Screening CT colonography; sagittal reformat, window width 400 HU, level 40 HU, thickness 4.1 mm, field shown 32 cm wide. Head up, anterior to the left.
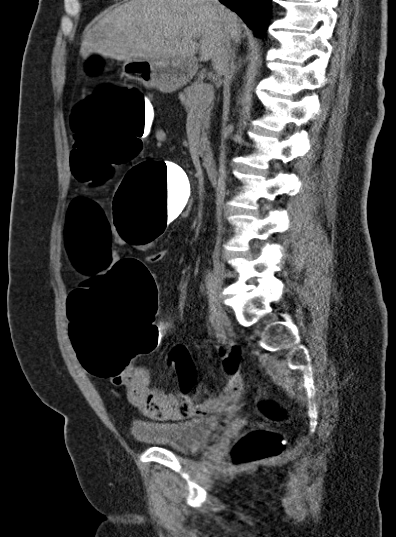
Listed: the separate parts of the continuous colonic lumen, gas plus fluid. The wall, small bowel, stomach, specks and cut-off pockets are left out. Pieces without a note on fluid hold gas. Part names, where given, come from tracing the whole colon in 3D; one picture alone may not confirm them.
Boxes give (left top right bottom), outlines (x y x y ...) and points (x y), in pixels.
The fluid lies against the back wall of the bowel, so the patient is supine.
The plane lies 2 cm right of the midline. The open lumen of the colon shows in 5 places.
Sigmoid colon at (66 200 109 272): 3.5 cm wide. Cecum at (67 259 157 376): 6.4 cm wide. Transverse colon at (71 89 152 181): 4.7 cm wide, fluid fills about 5%, tagged bright, near 940 HU, up to 10 mm deep, fluid at (141 98 152 135). Transverse colon at (114 161 189 243): 5.3 cm wide, fluid fills about 25%, contrast-tagged, about 1040 HU, up to 21 mm deep, fluid at (164 161 189 222). Rectum at (235 434 280 459): 1.9 cm wide.